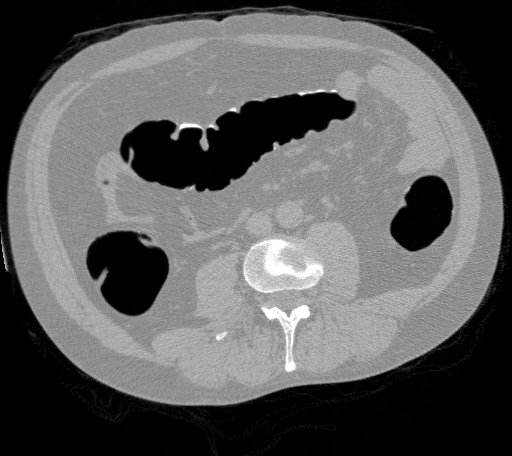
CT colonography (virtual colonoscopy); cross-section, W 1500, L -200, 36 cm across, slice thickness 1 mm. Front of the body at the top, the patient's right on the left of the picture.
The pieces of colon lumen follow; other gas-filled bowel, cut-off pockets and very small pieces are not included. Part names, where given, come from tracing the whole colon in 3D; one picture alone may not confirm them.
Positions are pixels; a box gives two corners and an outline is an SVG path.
The fluid lies against the front wall of the bowel, so the patient is prone (face down).
The slice lies about 4 cm above the iliac crests. 3 separate pieces of colon lumen.
| Part | Side | Place | Width | Content |
| --- | --- | --- | --- | --- |
| ascending colon | on the patient's right | x1=87 y1=232 x2=167 y2=314 | 3.9 cm | gas only |
| transverse colon | across the midline | outline M315 89L335 90L339 97L353 103L351 112L344 118H331L320 130L310 128L303 136L291 137L282 144L273 141L270 150L252 160L241 175L231 177L222 188L197 190L194 182L179 188L147 180L132 166L135 152L131 145L127 160L122 156L123 139L143 123L171 122L175 126L169 138L173 141L180 138L182 124H197L201 131L198 143L205 152L209 149L207 129L218 131L216 121L226 113L239 114L248 102H264Z | 3.4 cm | a little fluid, tagged (210 HU), up to 6 mm deep, fluid at x1=297 y1=89 x2=335 y2=96 and x1=180 y1=123 x2=200 y2=130 |
| descending colon | on the patient's left | x1=391 y1=176 x2=451 y2=250 | 3.1 cm | filled with gas |